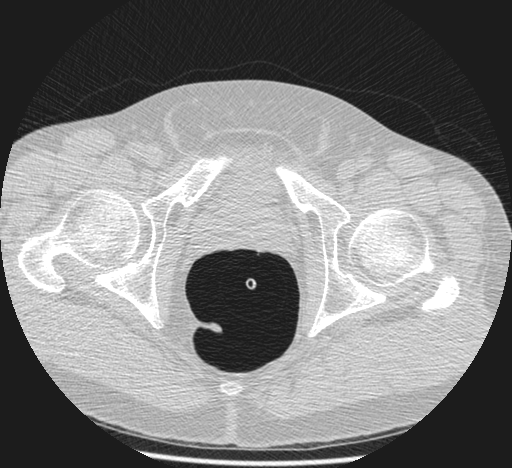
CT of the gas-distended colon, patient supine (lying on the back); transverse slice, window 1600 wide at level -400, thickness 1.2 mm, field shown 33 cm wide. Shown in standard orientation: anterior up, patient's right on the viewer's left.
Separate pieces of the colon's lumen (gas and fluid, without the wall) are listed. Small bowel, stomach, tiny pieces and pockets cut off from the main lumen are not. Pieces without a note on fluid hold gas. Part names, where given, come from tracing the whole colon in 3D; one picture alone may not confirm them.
Boxes give (left top right bottom), outlines (x y x y ...) and points (x y), in pixels.
Height: about 15 cm below the iliac crests. Colon lumen: one piece.
| Part | Side | Place | Width |
| --- | --- | --- | --- |
| rectum | near the midline | (186 250 298 371) | 5.5 cm |